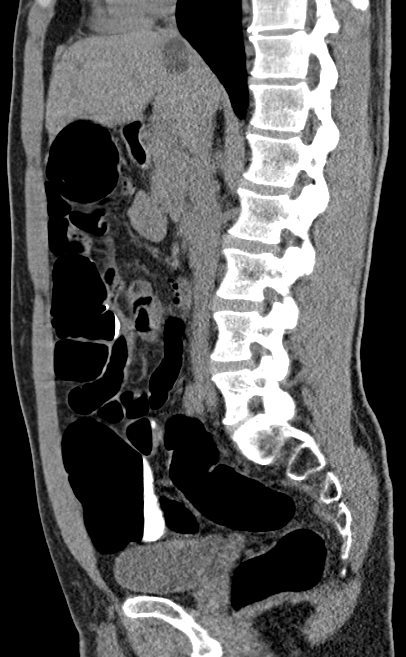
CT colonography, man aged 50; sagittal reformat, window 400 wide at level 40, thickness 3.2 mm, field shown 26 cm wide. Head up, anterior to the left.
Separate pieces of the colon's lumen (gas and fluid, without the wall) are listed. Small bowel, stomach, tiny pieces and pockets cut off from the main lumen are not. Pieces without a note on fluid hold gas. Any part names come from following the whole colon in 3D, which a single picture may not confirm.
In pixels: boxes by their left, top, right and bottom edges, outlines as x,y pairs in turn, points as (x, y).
Position: supine (lying on the back), as the fluid layers on the posterior side.
The plane lies 2 cm right of the midline. 7 separate pieces of colon lumen.
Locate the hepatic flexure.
(l=47, t=126, r=116, b=199), 3.6 cm wide.
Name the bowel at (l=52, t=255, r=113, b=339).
Transverse colon, 3.1 cm wide, gas-filled; some tagged residue lies along the wall.
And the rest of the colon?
Transverse colon, (l=55, t=341, r=106, b=380), 2.4 cm wide.
Cecum, (l=63, t=421, r=163, b=550), 4.7 cm wide, 15% of it is fluid, tagged bright, near 690 HU, up to 15 mm deep, fluid at (l=140, t=456, r=163, b=540).
Sigmoid colon near the rectum, outline (175,417,197,422,209,436,214,460,205,468,206,476,224,466,245,480,286,497,291,511,283,524,266,530,240,529,214,520,201,510,172,477,176,450,167,445,167,428), 3.2 cm wide.
Sigmoid colon, (l=167, t=503, r=193, b=531), 1.3 cm wide.
Rectum, outline (300,531,314,535,322,546,323,555,316,579,300,589,281,589,235,605,235,578,244,563,267,555,285,537), 3.2 cm wide.